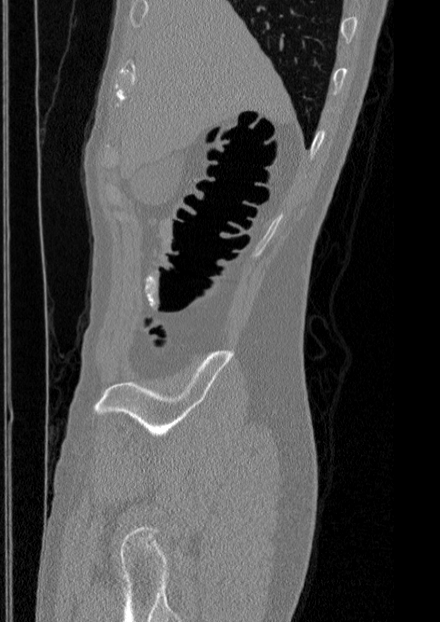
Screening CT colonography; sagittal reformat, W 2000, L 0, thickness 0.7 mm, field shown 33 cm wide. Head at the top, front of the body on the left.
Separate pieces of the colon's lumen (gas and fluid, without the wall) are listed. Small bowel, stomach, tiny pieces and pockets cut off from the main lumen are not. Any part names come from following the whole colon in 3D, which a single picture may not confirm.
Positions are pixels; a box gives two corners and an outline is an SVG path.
Patient prone: fluid settles along the front wall.
The plane lies 11 cm right of the midline. The open lumen of the colon shows in one place.
Stretch from the right colic (hepatic) flexure to the cecum at outline M244 112L257 115L250 129L262 119L272 125L262 145L274 141L275 147L270 164L262 166L267 180L253 182L267 190L266 200L241 201L256 210L245 218L248 228L227 220L238 232L218 233L223 239L246 235L248 242L230 251L235 257L215 261L221 270L208 276L209 287L185 306L155 308L146 294L147 276L160 267L170 271L175 266L167 254L180 253L163 250L159 224L183 223L180 209L197 214L185 197L204 200L197 184L215 181L207 169L219 163L208 153L224 152L231 140L221 138Z: 3.2 cm wide, about 5% fluid, tagged bright, near 350 HU, up to 12 mm deep, fluid at x1=158 y1=222 x2=174 y2=251 and x1=145 y1=269 x2=160 y2=308.